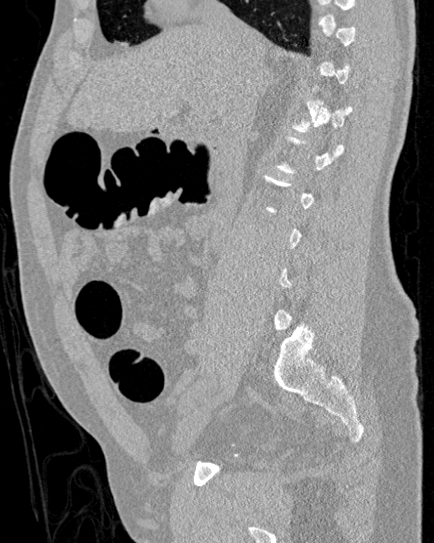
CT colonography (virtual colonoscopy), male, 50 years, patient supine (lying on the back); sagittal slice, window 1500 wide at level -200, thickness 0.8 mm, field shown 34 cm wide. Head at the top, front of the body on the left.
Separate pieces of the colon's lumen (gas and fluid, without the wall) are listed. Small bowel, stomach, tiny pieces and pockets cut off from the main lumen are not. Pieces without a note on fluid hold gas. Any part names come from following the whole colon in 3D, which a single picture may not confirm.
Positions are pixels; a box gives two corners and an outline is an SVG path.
The plane lies 3 cm right of the midline. The open lumen of the colon shows in 3 places.
Transverse colon running into the hepatic flexure at outline M73 132L85 133L95 141L100 158L96 182L104 192L106 170L117 186L122 184L111 164L120 149L129 148L139 157L137 144L149 137L161 140L167 154L176 140L182 141L192 156L203 145L208 157L206 200L181 202L183 187L179 186L174 192L169 190L162 197H153L143 215L134 206L128 218V211H121L111 227H104L101 221L94 228L82 226L76 221L79 213L76 211L70 217L66 213L70 207L51 198L44 183L53 145Z: 4.0 cm wide, gas, with bright residue at its wall. Sigmoid colon at x1=76 y1=281 x2=121 y2=338: 3.5 cm wide. Sigmoid colon at x1=109 y1=349 x2=163 y2=402: 3.0 cm wide.